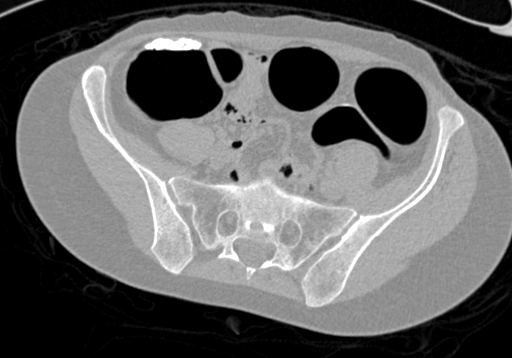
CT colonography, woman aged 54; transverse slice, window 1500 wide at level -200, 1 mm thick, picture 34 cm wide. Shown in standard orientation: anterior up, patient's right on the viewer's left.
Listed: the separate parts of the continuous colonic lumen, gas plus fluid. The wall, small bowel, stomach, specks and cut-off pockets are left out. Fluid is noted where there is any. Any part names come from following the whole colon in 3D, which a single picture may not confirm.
Boxes give (left top right bottom), outlines (x y x y ...) and points (x y), in pixels.
Position: prone, as the fluid layers on the anterior side.
Height: about 5 cm below the iliac crests. The open lumen of the colon shows in 5 places.
Upper cecum or lowest ascending colon, on the patient's right, at (127 38 221 119): 5.2 cm wide, fluid fills about 10%, contrast-tagged, about 1130 HU, up to 9 mm deep, fluid at (144 38 201 51). Cecum, near the midline, at (211 49 241 81): 1.6 cm wide. Transverse colon, on the patient's left, at (269 47 338 110): 4.0 cm wide. Sigmoid colon near the descending colon, on the patient's left, at outline (337 107 354 109 384 144 387 155 384 155 375 144 355 137 328 144 320 144 315 141 312 135 314 124 323 115): 2.2 cm wide. Transverse colon, on the patient's left, at (355 68 425 143): 3.9 cm wide.
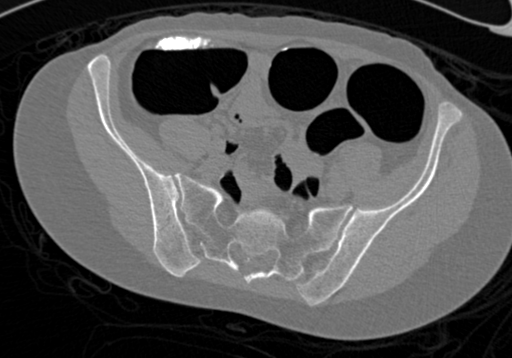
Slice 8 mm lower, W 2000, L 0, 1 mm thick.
The open lumen of the colon shows in 4 places.
Cecum near the ascending colon, on the patient's right, at (133 37 246 113): 4.8 cm wide, about 10% fluid, tagged (1170 HU), up to 10 mm deep, fluid at (150 37 219 51). Transverse colon, near the midline, at (269 48 336 110): 4.0 cm wide. Sigmoid colon near the descending colon, on the patient's left, at outline (334 109 347 110 363 132 358 136 340 141 329 151 321 154 310 148 306 137 307 130 318 116): 2.2 cm wide. Transverse colon, on the patient's left, at (347 64 423 141): 4.0 cm wide.
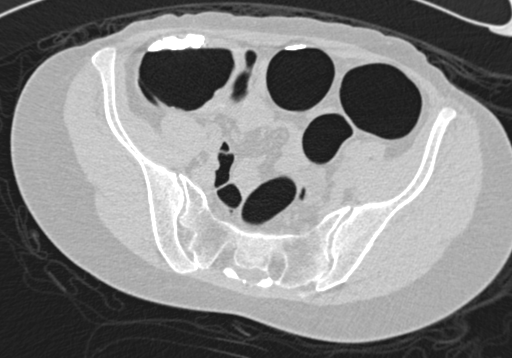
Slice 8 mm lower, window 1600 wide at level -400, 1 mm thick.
The open lumen of the colon shows in 6 places.
Cecum near the ascending colon, on the patient's right, at (139 34 233 109): 4.5 cm wide, about 15% fluid, contrast-tagged, about 1220 HU, up to 12 mm deep, fluid at (148 34 217 51). Cecum, near the midline, at (234 74 247 96): 0.7 cm wide. Sigmoid colon near the rectum, near the midline, at outline (279 178 286 178 294 185 295 192 290 202 272 216 260 222 246 220 242 213 250 195 262 184): 2.1 cm wide. Transverse colon, near the midline, at (267 49 333 109): 3.9 cm wide, gas-filled; some tagged residue lies along the wall. Sigmoid colon near the descending colon, on the patient's left, at (303 114 351 162): 2.4 cm wide. Transverse colon, on the patient's left, at (340 64 420 138): 4.5 cm wide.